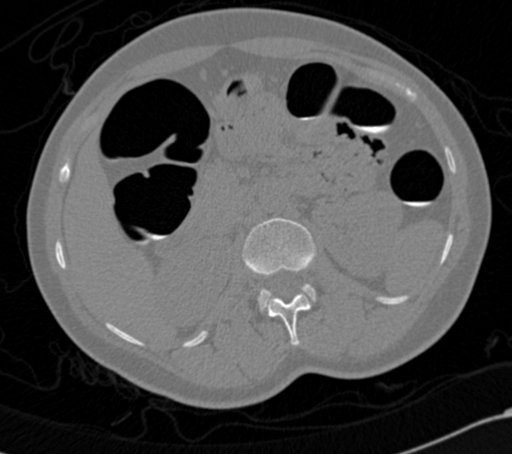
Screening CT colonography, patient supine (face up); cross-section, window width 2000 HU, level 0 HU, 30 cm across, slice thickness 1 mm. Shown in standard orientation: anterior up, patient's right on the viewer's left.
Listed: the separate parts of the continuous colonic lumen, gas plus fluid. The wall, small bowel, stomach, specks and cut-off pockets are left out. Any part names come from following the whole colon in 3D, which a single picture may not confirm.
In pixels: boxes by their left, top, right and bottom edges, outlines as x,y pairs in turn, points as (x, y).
Height: about 10 cm above the iliac crests. The open lumen of the colon shows in 5 places.
Loop of colon, on the patient's right, at (l=101, t=80, r=208, b=163): 3.5 cm wide, under 5% fluid, up to 4 mm deep, fluid at (l=107, t=157, r=125, b=163). Loop of colon, on the patient's right, at (l=114, t=164, r=195, b=239): 3.3 cm wide, a little fluid, contrast-tagged, about 590 HU, up to 4 mm deep, fluid at (l=149, t=233, r=168, b=239). Loop of colon, near the midline, at (l=287, t=63, r=335, b=116): 2.3 cm wide, gas-filled, no fluid. Loop of colon, on the patient's left, at (l=333, t=87, r=394, b=132): 2.3 cm wide, fluid fills about 10%, tagged (810 HU), up to 6 mm deep, fluid at (l=355, t=123, r=388, b=132). Loop of colon, on the patient's left, at (l=391, t=151, r=442, b=206): 2.9 cm wide, about 5% fluid, tagged (680 HU), up to 4 mm deep, fluid at (l=403, t=200, r=432, b=206).